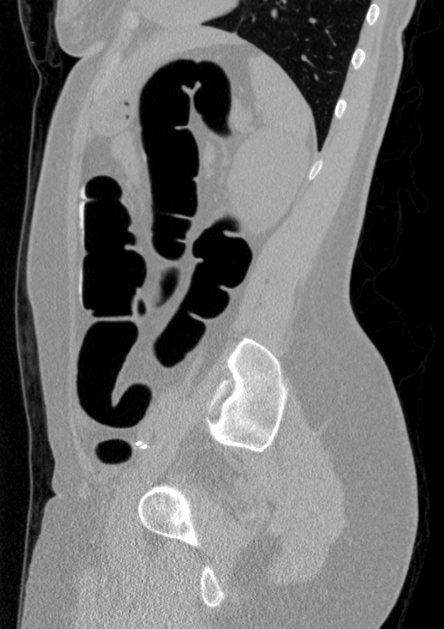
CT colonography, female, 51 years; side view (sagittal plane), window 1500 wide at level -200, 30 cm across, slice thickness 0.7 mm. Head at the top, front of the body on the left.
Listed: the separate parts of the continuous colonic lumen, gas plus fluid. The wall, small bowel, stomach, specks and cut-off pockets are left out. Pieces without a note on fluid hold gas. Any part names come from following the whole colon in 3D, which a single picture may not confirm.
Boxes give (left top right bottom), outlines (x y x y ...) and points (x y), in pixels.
Patient prone (face down): fluid settles along the anterior wall.
The plane lies 6 cm left of the midline. 5 separate pieces of colon lumen.
Sigmoid colon near the descending colon at (77 322 149 427): 2.9 cm wide. Transverse colon at (78 176 145 315): 3.8 cm wide, 5% of it is fluid, tagged bright, near 240 HU, up to 6 mm deep, fluid at (80 185 87 198), (79 201 87 247) and (78 268 83 291). Sigmoid colon at (97 440 130 463): 1.4 cm wide. Left colic (splenic) flexure running into the transverse colon at outline (180 60 210 62 220 68 228 83 229 104 224 117 227 130 216 131 195 107 194 96 201 88 200 81 195 80 192 88 180 85 188 96 188 116 186 124 173 128 187 129 192 135 198 166 191 177 196 199 193 215 166 213 189 223 184 237 174 238 184 247 172 259 164 257 154 246 154 195 140 104 143 89 153 75): 3.3 cm wide. Descending colon near the sigmoid colon at outline (222 220 230 222 234 229 223 229 222 234 241 238 251 258 240 282 233 287 218 285 228 297 219 313 205 318 186 312 203 323 203 331 180 360 167 366 159 360 155 344 185 299 197 265 204 261 193 253 195 241): 3.0 cm wide.